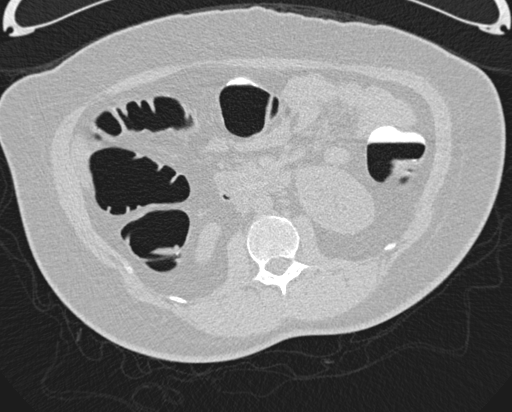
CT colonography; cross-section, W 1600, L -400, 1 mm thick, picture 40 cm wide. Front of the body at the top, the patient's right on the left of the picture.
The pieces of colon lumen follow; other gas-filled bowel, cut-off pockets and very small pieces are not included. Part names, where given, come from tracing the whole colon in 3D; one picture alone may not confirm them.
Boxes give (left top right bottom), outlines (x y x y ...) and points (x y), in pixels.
Patient prone (lying on the front): fluid settles along the front wall.
The slice lies about 8 cm above the iliac crests. Colon lumen: 7 pieces.
| Part | Side | Place | Width | Content |
| --- | --- | --- | --- | --- |
| transverse colon running into the right colic (hepatic) flexure | on the patient's right | (90 148 189 213) | 4.0 cm | gas only |
| transverse colon | on the patient's right | outline (105 112 108 112 118 123 120 131 117 134 109 133 98 126 96 122 97 119) | 1.3 cm | gas only |
| transverse colon | on the patient's right | (118 97 185 130) | 2.0 cm | gas only |
| ascending colon near the right colic (hepatic) flexure | on the patient's right | (121 210 188 258) | 2.8 cm | gas-filled, no fluid |
| ascending colon near the right colic (hepatic) flexure | on the patient's right | (147 258 175 270) | 0.9 cm | no fluid |
| transverse colon | near the midline | (220 78 268 136) | 3.5 cm | fluid fills about 10%, tagged bright, near 550 HU, up to 8 mm deep, fluid at (227 78 257 87) |
| descending colon | on the patient's left | outline (383 126 391 126 404 133 418 134 424 141 424 148 419 157 393 157 389 161 389 173 383 180 377 180 369 171 368 139 374 130) | 2.6 cm | fluid fills about 40%, contrast-tagged, about 710 HU, up to 15 mm deep, fluid at (368 126 424 144) |